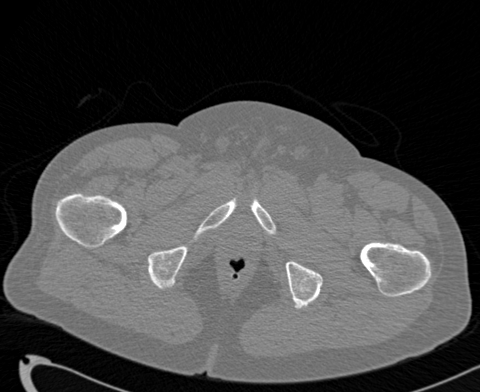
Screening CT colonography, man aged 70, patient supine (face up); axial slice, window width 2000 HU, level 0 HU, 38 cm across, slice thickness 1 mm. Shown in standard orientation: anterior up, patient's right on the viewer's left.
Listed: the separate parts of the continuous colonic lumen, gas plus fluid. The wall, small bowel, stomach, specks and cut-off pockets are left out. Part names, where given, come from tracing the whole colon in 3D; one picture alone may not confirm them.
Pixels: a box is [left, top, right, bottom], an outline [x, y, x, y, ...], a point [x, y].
Level: about 18 cm below the top of the iliac crests. Colon lumen: one piece.
1. Rectum, near the midline: [230, 260, 243, 271]; 0.6 cm wide; no fluid.